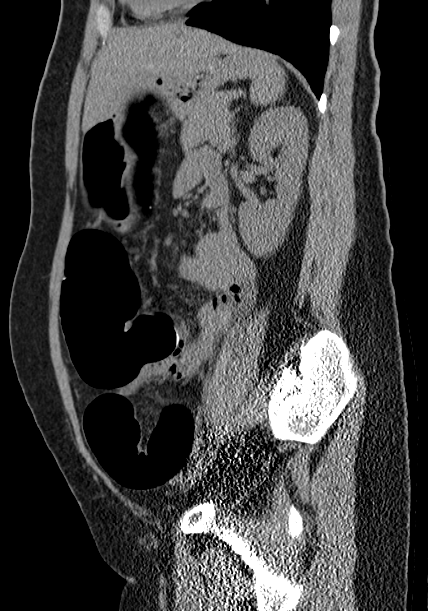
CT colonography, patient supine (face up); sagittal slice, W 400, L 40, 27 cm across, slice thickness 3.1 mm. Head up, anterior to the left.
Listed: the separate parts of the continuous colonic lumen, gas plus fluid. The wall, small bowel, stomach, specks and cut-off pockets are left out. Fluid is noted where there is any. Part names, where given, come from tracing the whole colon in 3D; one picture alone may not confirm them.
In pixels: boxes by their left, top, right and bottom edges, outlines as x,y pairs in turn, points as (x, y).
The plane lies 5 cm left of the midline. Colon lumen: 2 pieces.
Transverse colon at outline (87,231,104,233,116,241,134,279,137,304,134,312,123,320,120,331,128,333,141,316,162,320,178,330,178,342,166,355,143,361,132,378,112,387,94,385,82,377,62,320,63,283,75,277,66,273,68,251,74,237): 4.1 cm wide, almost all gas. Sigmoid colon at outline (104,395,116,395,129,404,132,420,138,426,137,442,133,445,137,458,142,453,145,458,149,456,150,440,167,412,178,408,187,413,192,426,188,451,171,475,153,485,131,486,107,470,89,442,84,422,88,407): 3.0 cm wide.